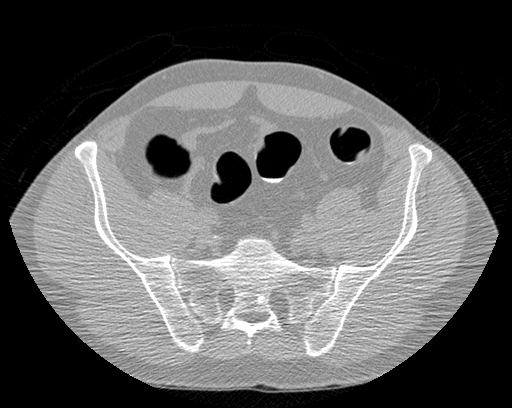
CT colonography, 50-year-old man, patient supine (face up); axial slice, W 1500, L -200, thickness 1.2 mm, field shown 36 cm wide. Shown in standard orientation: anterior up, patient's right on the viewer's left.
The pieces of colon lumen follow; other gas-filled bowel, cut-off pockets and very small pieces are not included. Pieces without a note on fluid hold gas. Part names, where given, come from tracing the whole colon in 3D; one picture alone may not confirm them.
In pixels: boxes by their left, top, right and bottom edges, outlines as x,y pairs in turn, points as (x, y).
The slice lies about 7 cm below the iliac crests. Colon lumen: 4 pieces.
Cecum, on the patient's right, at (l=147, t=135, r=189, b=176): 2.3 cm wide. Sigmoid colon, near the midline, at (l=211, t=152, r=250, b=202): 2.1 cm wide. Sigmoid colon, near the midline, at (l=257, t=132, r=300, b=177): 2.4 cm wide, gas-filled; some tagged residue lies along the wall. Sigmoid colon, on the patient's left, at (l=330, t=128, r=369, b=160): 1.7 cm wide.
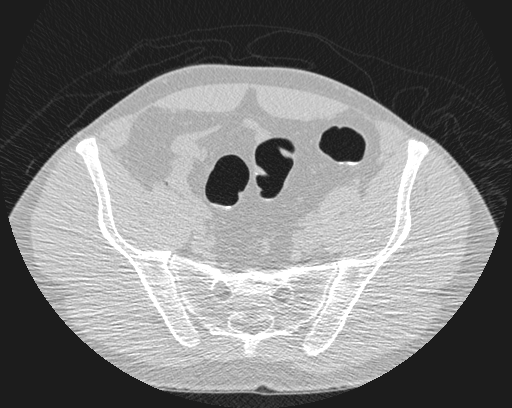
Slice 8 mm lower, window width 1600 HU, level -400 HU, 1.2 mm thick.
3 separate pieces of colon lumen.
Sigmoid colon, near the midline, at (l=206, t=155, r=248, b=204): 2.4 cm wide. Sigmoid colon, near the midline, at (l=255, t=139, r=292, b=197): 1.7 cm wide. Sigmoid colon, on the patient's left, at (l=320, t=127, r=364, b=160): 2.2 cm wide, gas, with bright residue at its wall.
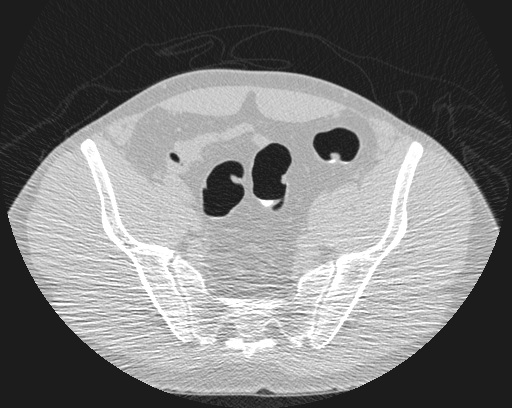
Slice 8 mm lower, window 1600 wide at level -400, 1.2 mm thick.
Colon lumen: 3 pieces.
Sigmoid colon, on the patient's right, at (l=203, t=161, r=243, b=215): 2.2 cm wide. Sigmoid colon, near the midline, at (l=252, t=144, r=290, b=198): 2.2 cm wide, gas, with bright residue at its wall. Sigmoid colon, on the patient's left, at (l=314, t=128, r=358, b=160): 1.7 cm wide.